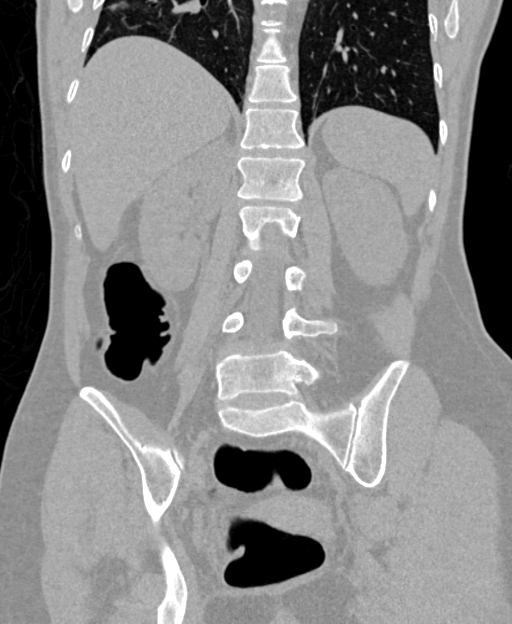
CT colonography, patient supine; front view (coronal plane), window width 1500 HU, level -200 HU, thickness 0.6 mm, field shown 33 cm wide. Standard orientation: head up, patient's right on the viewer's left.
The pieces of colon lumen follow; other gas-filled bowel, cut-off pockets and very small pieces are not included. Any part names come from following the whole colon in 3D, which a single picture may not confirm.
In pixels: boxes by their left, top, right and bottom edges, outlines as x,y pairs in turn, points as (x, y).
The open lumen of the colon shows in 3 places.
1. Colon, on the patient's right: (l=104, t=263, r=169, b=379); 3.3 cm wide; filled with gas.
2. Colon, near the midline: (l=214, t=446, r=310, b=491); 2.6 cm wide; gas only.
3. Colon, near the midline: (l=225, t=522, r=323, b=587); 3.4 cm wide; gas only.